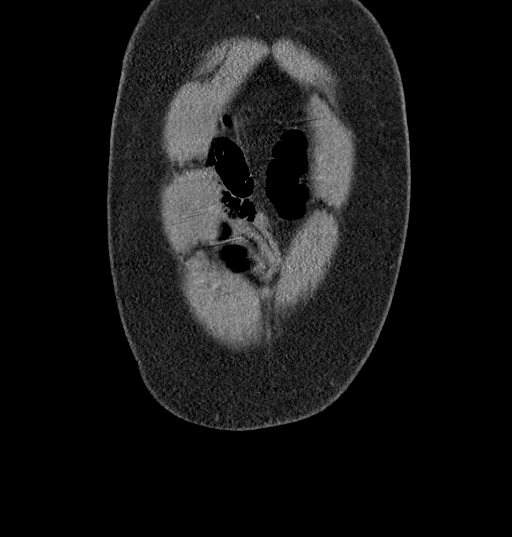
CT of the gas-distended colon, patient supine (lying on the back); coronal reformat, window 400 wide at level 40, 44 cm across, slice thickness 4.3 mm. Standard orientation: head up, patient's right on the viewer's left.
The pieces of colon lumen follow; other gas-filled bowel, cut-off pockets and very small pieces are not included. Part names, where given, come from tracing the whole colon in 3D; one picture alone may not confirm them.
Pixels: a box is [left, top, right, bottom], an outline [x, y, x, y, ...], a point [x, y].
The open lumen of the colon shows in 2 places.
1. Cecum near the ascending colon, near the midline: [230, 248, 243, 267]; 0.9 cm wide; gas-filled, no fluid.
2. Transverse colon, on the patient's left: [268, 142, 302, 214]; 2.4 cm wide; gas only.